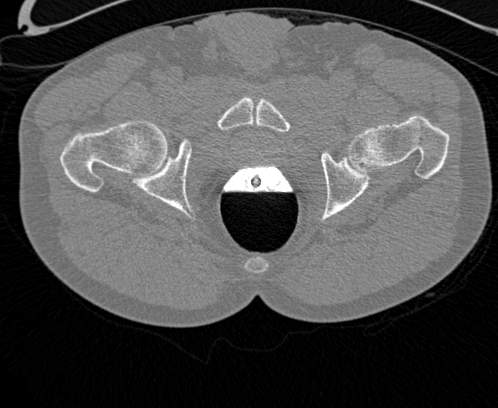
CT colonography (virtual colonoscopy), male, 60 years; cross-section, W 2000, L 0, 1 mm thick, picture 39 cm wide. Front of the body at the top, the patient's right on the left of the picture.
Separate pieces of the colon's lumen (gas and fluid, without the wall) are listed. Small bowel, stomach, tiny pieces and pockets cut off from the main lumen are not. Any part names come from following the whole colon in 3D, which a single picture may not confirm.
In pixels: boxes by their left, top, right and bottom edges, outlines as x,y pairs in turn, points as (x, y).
Position: prone (face down), as the fluid layers on the front side.
The slice lies about 16 cm below the top of the iliac crests. Colon lumen: one piece.
1. Rectum, near the midline: (l=221, t=166, r=297, b=251); 5.8 cm wide; fluid fills about 30%, tagged (1520 HU), up to 24 mm deep, fluid at (l=223, t=166, r=293, b=196).